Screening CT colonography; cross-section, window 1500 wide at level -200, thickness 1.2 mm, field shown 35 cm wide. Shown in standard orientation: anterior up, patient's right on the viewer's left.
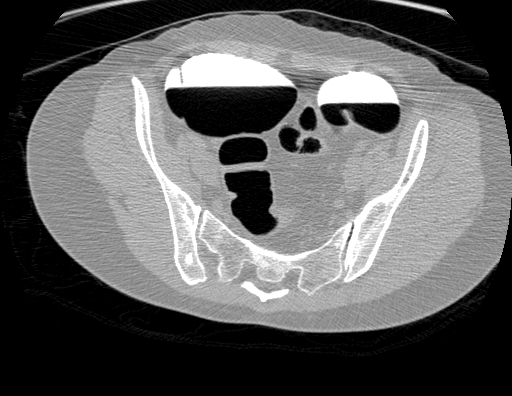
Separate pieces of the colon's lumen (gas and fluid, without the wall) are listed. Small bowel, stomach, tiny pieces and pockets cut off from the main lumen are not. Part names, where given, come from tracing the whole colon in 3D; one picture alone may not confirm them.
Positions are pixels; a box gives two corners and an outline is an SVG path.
Position: prone (face down), as the fluid layers on the anterior side.
The slice lies about 6 cm below the top of the iliac crests. The open lumen of the colon shows in 4 places.
1. Cecum, on the patient's right: x1=165 y1=56 x2=295 y2=136; 5.4 cm wide; 40% of it is fluid, tagged bright, near 940 HU, up to 25 mm deep, fluid at x1=165 y1=56 x2=293 y2=91.
2. Sigmoid colon, near the midline: x1=219 y1=138 x2=266 y2=163; 1.7 cm wide; gas only.
3. Sigmoid colon, near the midline: x1=225 y1=171 x2=275 y2=233; 2.3 cm wide; gas only.
4. Sigmoid colon near the descending colon, on the patient's left: x1=319 y1=72 x2=399 y2=131; 3.0 cm wide; about 60% fluid, tagged (1180 HU), up to 23 mm deep, fluid at x1=319 y1=72 x2=398 y2=105.
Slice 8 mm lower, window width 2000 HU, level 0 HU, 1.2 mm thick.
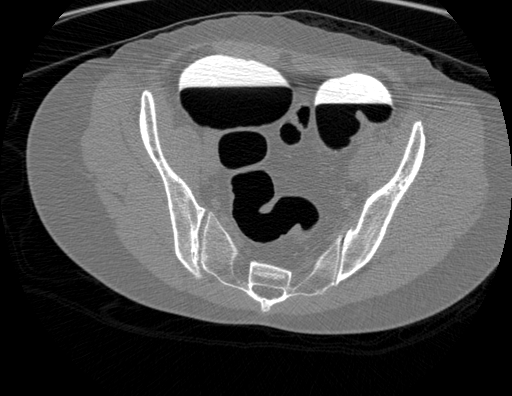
The open lumen of the colon shows in 4 places.
1. Cecum, near the midline: x1=180 y1=57 x2=291 y2=128; 4.9 cm wide; about 45% fluid, tagged (980 HU), up to 24 mm deep, fluid at x1=180 y1=57 x2=288 y2=91.
2. Sigmoid colon, near the midline: x1=219 y1=132 x2=266 y2=168; 2.3 cm wide; filled with gas.
3. Sigmoid colon, near the midline: outline M254 171L266 173L273 190V195L258 208L260 214L270 213L281 198L298 197L315 208L317 219L314 223L304 229L296 222L285 233L267 241L254 240L246 235L233 216L236 197L232 179Z; 2.4 cm wide; no fluid.
4. Sigmoid colon, on the patient's left: x1=315 y1=73 x2=391 y2=148; 2.8 cm wide; fluid fills about 50%, tagged (1130 HU), up to 23 mm deep, fluid at x1=315 y1=73 x2=391 y2=106.
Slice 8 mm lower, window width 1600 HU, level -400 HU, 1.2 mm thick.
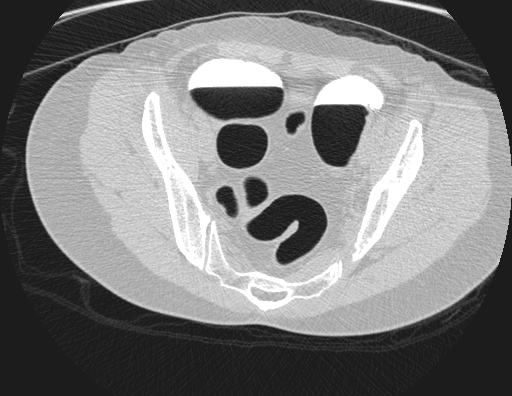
The open lumen of the colon shows in 6 places.
1. Cecum, near the midline: x1=189 y1=59 x2=282 y2=118; 4.0 cm wide; fluid fills about 50%, tagged bright, near 1000 HU, up to 22 mm deep, fluid at x1=189 y1=59 x2=281 y2=90.
2. Sigmoid colon, near the midline: x1=217 y1=125 x2=266 y2=167; 2.9 cm wide; no fluid.
3. Sigmoid colon, near the midline: outline M224 187L230 188L232 191V196L234 198V208L236 210L231 215L227 212L228 211L225 204L221 203L217 197V192L219 189Z; 1.0 cm wide; filled with gas.
4. Sigmoid colon, near the midline: x1=245 y1=179 x2=266 y2=205; 1.3 cm wide; filled with gas.
5. Sigmoid colon near the rectum, near the midline: outline M293 195L315 201L323 210L326 222L319 239L309 250L282 263L277 258L279 246L298 230L299 221L294 219L279 235L270 239L253 236L248 230V224L275 200Z; 1.9 cm wide; gas only.
6. Sigmoid colon, on the patient's left: x1=312 y1=76 x2=368 y2=165; 3.5 cm wide; 35% of it is fluid, tagged (1030 HU), up to 22 mm deep, fluid at x1=315 y1=76 x2=368 y2=107.